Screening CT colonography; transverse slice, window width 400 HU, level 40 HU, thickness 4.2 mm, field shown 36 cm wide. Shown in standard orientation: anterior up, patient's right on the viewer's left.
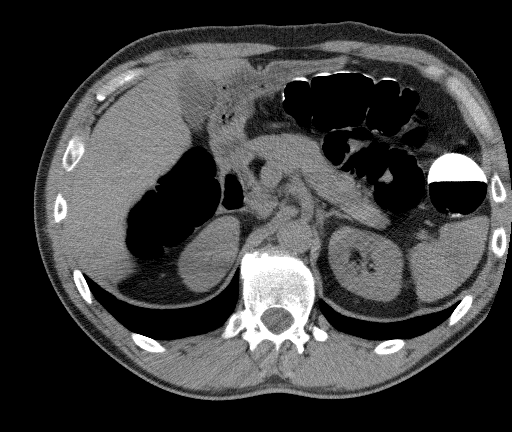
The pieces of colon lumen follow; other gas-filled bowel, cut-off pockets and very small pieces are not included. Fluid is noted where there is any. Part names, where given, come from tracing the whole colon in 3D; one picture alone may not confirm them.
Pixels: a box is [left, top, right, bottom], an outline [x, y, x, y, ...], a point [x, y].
Patient prone: fluid settles along the front wall.
The slice lies about 15 cm above the iliac crests. The open lumen of the colon shows in 3 places.
1. Transverse colon running into the right colic (hepatic) flexure, on the patient's right: outline [194, 153, 206, 154, 212, 163, 212, 174, 197, 177, 217, 183, 219, 193, 212, 213, 201, 223, 192, 224, 191, 231, 174, 244, 151, 236, 149, 239, 159, 251, 141, 254, 130, 240, 135, 212, 149, 194, 158, 194, 157, 187, 162, 181]; 3.6 cm wide.
2. Transverse colon, on the patient's left: [285, 74, 416, 130]; 3.5 cm wide; gas-filled; some tagged residue lies along the wall.
3. Descending colon, on the patient's left: [429, 154, 485, 211]; 3.6 cm wide; 50% of it is fluid, tagged bright, near 2060 HU, up to 22 mm deep, fluid at [429, 154, 485, 184].
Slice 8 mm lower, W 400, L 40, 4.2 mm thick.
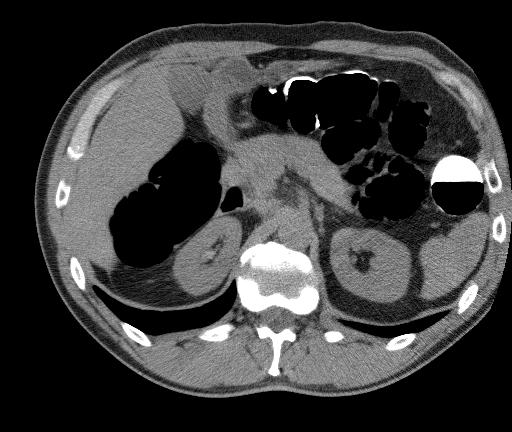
Colon lumen: 5 pieces.
1. Transverse colon running into the right colic (hepatic) flexure, on the patient's right: outline [196, 144, 209, 146, 218, 164, 218, 176, 213, 183, 219, 187, 219, 194, 212, 212, 182, 239, 172, 241, 165, 257, 142, 265, 126, 261, 117, 248, 113, 227, 117, 210, 130, 196, 139, 195, 144, 186, 151, 185, 159, 191, 162, 184, 156, 181, 164, 176, 159, 173, 151, 178, 155, 168, 172, 154]; 4.3 cm wide.
2. Transverse colon, near the midline: [253, 93, 285, 117]; 1.4 cm wide; gas, with bright residue at its wall.
3. Transverse colon, on the patient's left: [287, 74, 376, 131]; 3.0 cm wide; gas, with bright residue at its wall.
4. Transverse colon, on the patient's left: [381, 84, 397, 101]; 1.1 cm wide.
5. Descending colon, on the patient's left: [433, 157, 481, 212]; 3.4 cm wide; fluid fills about 45%, contrast-tagged, about 2070 HU, up to 20 mm deep, fluid at [433, 157, 481, 184].
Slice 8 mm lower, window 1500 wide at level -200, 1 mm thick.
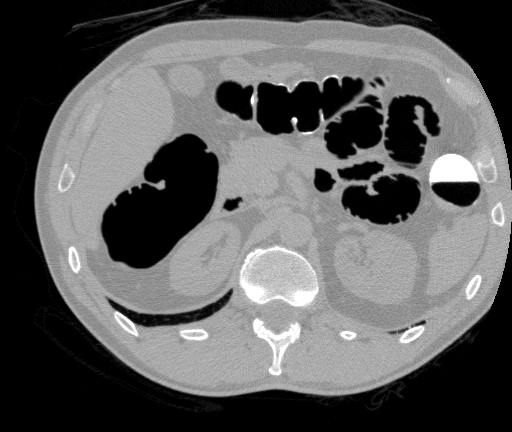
The open lumen of the colon shows in 4 places.
1. Transverse colon running into the right colic (hepatic) flexure, on the patient's right: outline [186, 134, 200, 139, 205, 144, 204, 152, 213, 154, 217, 160, 214, 197, 208, 211, 153, 264, 134, 267, 113, 259, 102, 231, 105, 212, 110, 205, 117, 204, 120, 194, 131, 194, 133, 187, 141, 189, 142, 184, 147, 184, 163, 190, 166, 181, 147, 180, 145, 168, 163, 146]; 4.9 cm wide.
2. Transverse colon, on the patient's right: [217, 82, 252, 119]; 1.9 cm wide.
3. Transverse colon, near the midline: outline [346, 77, 353, 81, 361, 80, 360, 90, 326, 118, 320, 107, 317, 110, 318, 124, 311, 130, 299, 130, 298, 118, 294, 115, 289, 120, 290, 132, 267, 131, 257, 120, 258, 87, 261, 83, 284, 87, 290, 94, 302, 82, 312, 82, 322, 93, 326, 80, 335, 79, 341, 88]; 2.6 cm wide; gas, with bright residue at its wall.
4. Descending colon, on the patient's left: [432, 154, 478, 205]; 3.0 cm wide; fluid fills about 60%, tagged bright, near 2120 HU, up to 22 mm deep, fluid at [432, 154, 477, 184].